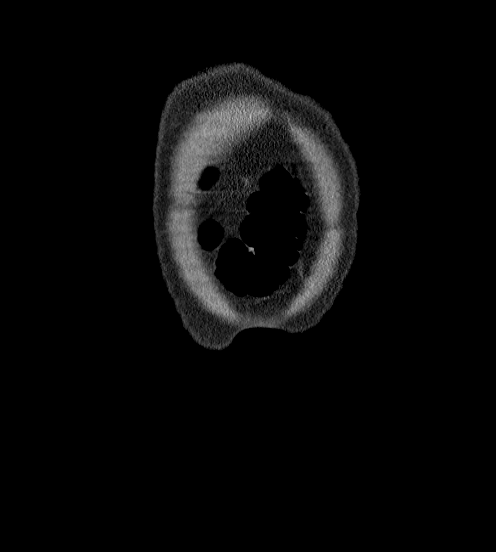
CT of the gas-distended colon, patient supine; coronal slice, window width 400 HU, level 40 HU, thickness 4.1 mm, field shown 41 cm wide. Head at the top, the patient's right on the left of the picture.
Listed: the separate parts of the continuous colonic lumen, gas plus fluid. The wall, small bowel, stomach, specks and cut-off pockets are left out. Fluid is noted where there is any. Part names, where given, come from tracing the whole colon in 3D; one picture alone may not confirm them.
Pixels: a box is [left, top, right, bottom], an outline [x, y, x, y, ...], a point [x, y].
Colon lumen: 2 pieces.
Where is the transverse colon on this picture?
Near the midline, [202, 225, 219, 246], 1.4 cm wide; on the patient's left, outline [281, 171, 302, 198, 302, 208, 297, 209, 303, 223, 301, 236, 291, 236, 298, 242, 298, 247, 293, 248, 296, 256, 290, 263, 283, 261, 286, 275, 267, 292, 238, 292, 220, 274, 221, 250, 235, 240, 246, 250, 247, 260, 251, 255, 257, 256, 256, 247, 244, 239, 243, 225, 248, 218, 257, 223, 252, 214, 262, 213, 250, 209, 256, 193, 278, 200, 264, 189, 263, 182], 3.2 cm wide.